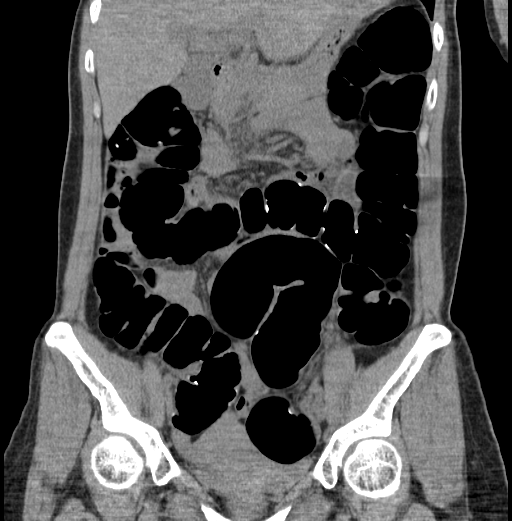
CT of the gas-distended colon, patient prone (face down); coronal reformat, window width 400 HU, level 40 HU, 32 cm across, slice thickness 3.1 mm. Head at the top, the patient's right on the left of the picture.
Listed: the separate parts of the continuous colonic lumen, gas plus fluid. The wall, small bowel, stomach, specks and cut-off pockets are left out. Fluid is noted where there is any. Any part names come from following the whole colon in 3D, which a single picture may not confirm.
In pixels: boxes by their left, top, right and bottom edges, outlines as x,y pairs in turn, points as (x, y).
Colon lumen: 23 pieces.
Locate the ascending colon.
On the patient's right, (l=95, t=260, r=112, b=279), 0.7 cm wide; ascending colon near the cecum, on the patient's right, outline (119,269,126,270,124,276,133,279,126,289,127,292,141,287,141,299,144,303,151,297,162,301,132,346,117,338,131,327,132,323,128,318,123,319,111,334,103,331,100,322,101,317,111,315,114,311,111,308,102,308,103,300,98,289), 1.7 cm wide; hepatic flexure running into the ascending colon, on the patient's right, outline (119,127,122,129,122,133,125,134,130,141,132,148,132,154,130,156,127,156,126,158,117,153,114,153,111,147,112,138), 1.2 cm wide, part gas, part fluid.
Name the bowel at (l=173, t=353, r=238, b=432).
Cecum, 2.3 cm wide.
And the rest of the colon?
Transverse colon near the hepatic flexure, on the patient's right, outline (159,169,182,172,186,178,150,183,154,187,180,187,182,191,180,205,162,223,177,225,190,212,200,210,206,233,208,218,213,222,214,207,226,206,234,221,236,211,238,224,230,240,212,247,207,245,185,260,171,254,151,255,141,249,134,230,124,222,122,204,129,188), 2.7 cm wide.
Hepatic flexure, on the patient's right, outline (161,88,176,92,178,98,175,103,168,105,168,110,172,114,177,111,182,113,183,108,185,110,190,118,190,124,197,129,198,141,177,142,177,138,189,125,180,126,172,123,165,128,161,139,157,139,152,144,145,144,122,122,147,96), 2.3 cm wide.
Cecum near the ascending colon, on the patient's right, outline (172,306,180,307,186,312,186,314,162,345,158,348,154,348,150,346,150,339,156,331,159,321,164,315,165,311), 1.1 cm wide.
Hepatic flexure, on the patient's right, (l=160, t=147, r=198, b=168), 1.3 cm wide.
Cecum, on the patient's right, outline (195,317,202,317,208,324,211,332,197,351,198,359,195,357,184,365,173,363,167,359,165,352,181,332,188,319,194,319), 1.7 cm wide.
Cecum, near the midline, (l=200, t=334, r=228, b=357), 0.9 cm wide.
Sigmoid colon near the rectum, near the midline, outline (269,237,316,242,340,265,329,304,318,320,317,345,295,371,291,382,281,386,268,383,261,374,254,360,253,343,274,313,281,293,304,287,306,280,295,277,285,283,272,282,266,308,247,334,226,328,217,318,212,301,218,275,235,253), 3.5 cm wide.
Transverse colon, near the midline, (l=241, t=189, r=263, b=229), 1.3 cm wide.
Sigmoid colon, near the midline, (l=247, t=399, r=311, b=461), 2.8 cm wide.
Transverse colon, on the patient's left, (l=267, t=182, r=324, b=233), 2.3 cm wide.
Transverse colon, on the patient's left, outline (371,128,377,134,410,133,414,137,414,172,392,174,415,179,415,201,413,206,401,206,413,214,414,224,411,232,404,232,407,240,397,242,406,248,407,259,390,276,382,276,369,264,353,260,353,251,348,259,342,259,324,237,325,221,334,201,349,207,353,236,359,233,360,215,369,216,379,225,386,223,364,206,369,202,385,205,386,201,377,197,364,199,358,191,360,175,382,172,363,167,358,158,364,133), 2.6 cm wide, a trace of fluid.
Transverse colon near the left colic (splenic) flexure, on the patient's left, (l=330, t=73, r=347, b=86), 0.6 cm wide.
Transverse colon, on the patient's left, (l=330, t=87, r=360, b=115), 1.6 cm wide.
Transverse colon near the left colic (splenic) flexure, on the patient's left, outline (350,49,359,50,368,62,377,69,375,75,370,77,362,85,352,81,343,73,338,71,341,61,346,52), 1.6 cm wide.
Junction of the sigmoid and descending colon, on the patient's left, outline (383,293,388,297,386,306,392,306,395,301,401,303,407,312,404,327,394,336,382,341,366,342,358,337,360,332,358,328,349,331,340,324,340,315,346,309,340,304,340,298,355,300,358,305,366,307,378,305), 2.3 cm wide.
Junction of the sigmoid and descending colon, on the patient's left, (l=343, t=265, r=378, b=291), 1.4 cm wide.
Left colic (splenic) flexure running into the transverse colon, on the patient's left, outline (371,27,376,28,376,31,379,33,379,39,384,42,387,50,390,52,394,62,397,65,397,71,389,71,388,69,381,67,359,44,361,38), 1.2 cm wide.
Transverse colon, on the patient's left, (l=371, t=77, r=424, b=126), 2.4 cm wide.
Left colic (splenic) flexure, on the patient's left, (l=383, t=9, r=430, b=68), 2.4 cm wide.